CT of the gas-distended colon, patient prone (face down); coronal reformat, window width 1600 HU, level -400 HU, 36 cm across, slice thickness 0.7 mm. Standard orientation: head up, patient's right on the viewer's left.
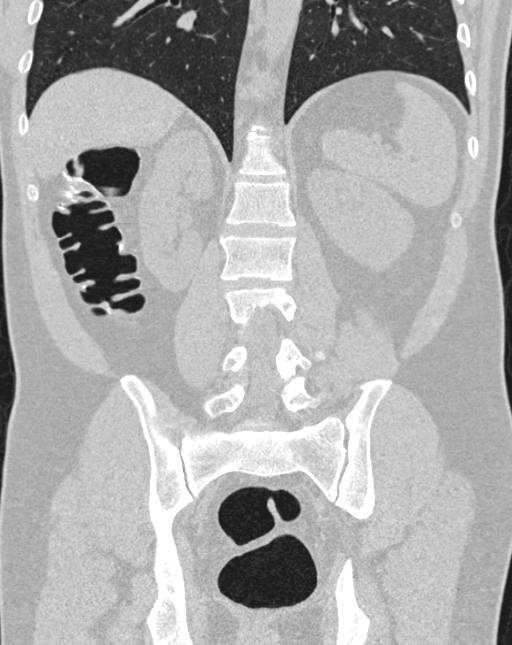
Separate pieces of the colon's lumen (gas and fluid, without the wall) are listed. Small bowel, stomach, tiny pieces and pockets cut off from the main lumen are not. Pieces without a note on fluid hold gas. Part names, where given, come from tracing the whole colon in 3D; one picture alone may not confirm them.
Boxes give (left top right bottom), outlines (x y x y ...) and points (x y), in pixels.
4 separate pieces of colon lumen.
1. Ascending colon near the hepatic flexure, on the patient's right: outline (93 201 104 205 88 214 109 210 113 217 96 228 114 226 120 235 117 253 135 260 133 271 113 281 139 282 109 300 140 294 143 303 135 311 112 307 105 299 86 301 82 292 96 282 74 280 84 267 73 273 66 268 64 254 82 244 77 240 61 247 60 241 73 233 58 236 53 214 69 215 70 206); 2.7 cm wide; gas-filled; some tagged residue lies along the wall.
2. Hepatic flexure, on the patient's right: (79 147 138 194); 2.7 cm wide.
3. Rectum, near the midline: (218 536 316 607); 4.5 cm wide.
4. Upper rectum or lowest sigmoid colon, near the midline: outline (246 487 258 487 272 492 283 490 297 501 299 512 293 519 284 520 274 499 269 496 265 505 272 516 273 526 264 534 246 543 237 544 222 528 219 510 231 494); 3.4 cm wide.